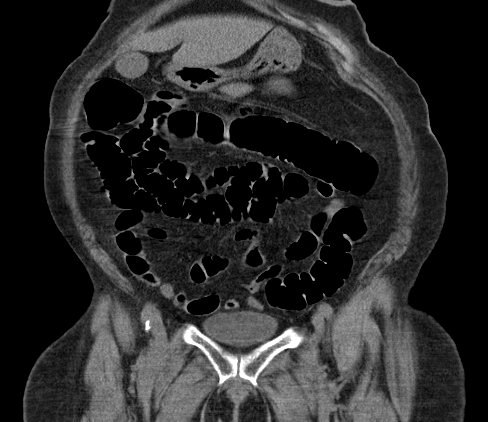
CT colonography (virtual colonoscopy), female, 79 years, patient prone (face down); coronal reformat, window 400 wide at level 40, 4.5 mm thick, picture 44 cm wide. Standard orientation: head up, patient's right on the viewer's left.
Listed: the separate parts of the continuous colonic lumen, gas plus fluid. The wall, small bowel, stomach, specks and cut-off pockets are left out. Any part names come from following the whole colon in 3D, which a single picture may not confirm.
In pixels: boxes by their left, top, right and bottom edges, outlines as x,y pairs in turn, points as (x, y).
Colon lumen: 5 pieces.
1. Transverse colon, on the patient's right: (l=85, t=80, r=142, b=128); 3.7 cm wide; gas-filled, no fluid.
2. Transverse colon, on the patient's right: (l=170, t=112, r=194, b=132); 1.6 cm wide; filled with gas.
3. Transverse colon, on the patient's right: (l=199, t=114, r=222, b=139); 1.9 cm wide; gas-filled, no fluid.
4. Transverse colon, on the patient's left: outline (258,117,301,126,335,145,350,144,358,150,359,158,364,155,374,163,374,172,365,189,358,192,352,188,340,189,287,157,234,141,233,123); 3.5 cm wide; gas only.
5. Sigmoid colon, on the patient's left: outline (351,208,358,211,362,230,357,237,344,230,339,233,349,245,343,253,350,258,341,284,329,295,321,291,321,297,309,303,302,290,302,307,271,303,267,287,272,280,278,280,279,290,288,287,285,279,290,274,299,282,302,274,312,282,317,279,312,268,318,262,328,264,321,252,332,247,324,241,325,234,334,217); 2.3 cm wide; filled with gas.